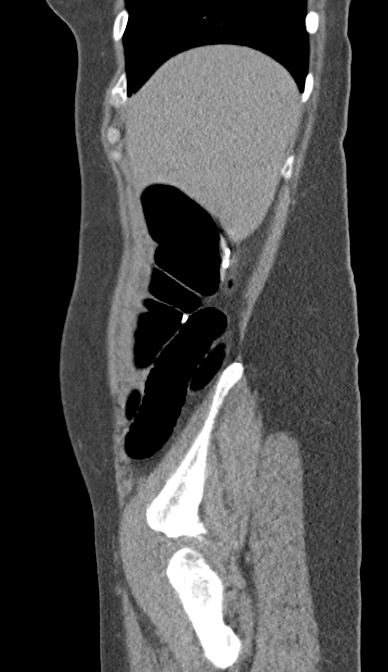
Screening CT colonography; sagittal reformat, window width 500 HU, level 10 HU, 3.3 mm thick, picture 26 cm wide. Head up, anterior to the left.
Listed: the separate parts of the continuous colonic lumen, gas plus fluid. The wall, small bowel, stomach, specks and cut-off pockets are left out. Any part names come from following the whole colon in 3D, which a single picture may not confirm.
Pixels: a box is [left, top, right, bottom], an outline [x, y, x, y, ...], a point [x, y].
Patient supine (lying on the back): fluid settles along the back wall.
The plane lies 11 cm right of the midline. The open lumen of the colon shows in 3 places.
1. Cecum: outline [150, 300, 171, 308, 179, 314, 183, 312, 186, 319, 179, 321, 179, 325, 160, 343, 148, 360, 141, 360, 138, 336, 143, 318, 152, 311, 148, 302]; 2.0 cm wide; almost all gas.
2. Hepatic flexure running into the upper cecum or lowest ascending colon: outline [156, 187, 172, 188, 197, 206, 225, 240, 226, 248, 216, 251, 216, 259, 225, 257, 229, 263, 224, 280, 216, 284, 213, 292, 200, 292, 159, 265, 161, 243, 151, 232, 144, 202, 147, 191]; 3.9 cm wide; about 5% fluid, about 120 HU, up to 9 mm deep, fluid at [217, 234, 226, 250] and [217, 258, 229, 283].
3. Cecum near the ascending colon: outline [156, 270, 163, 273, 167, 278, 171, 279, 184, 290, 193, 294, 198, 300, 196, 307, 190, 311, 186, 311, 178, 305, 165, 301, 155, 295, 152, 290, 155, 284]; 1.4 cm wide; no fluid.